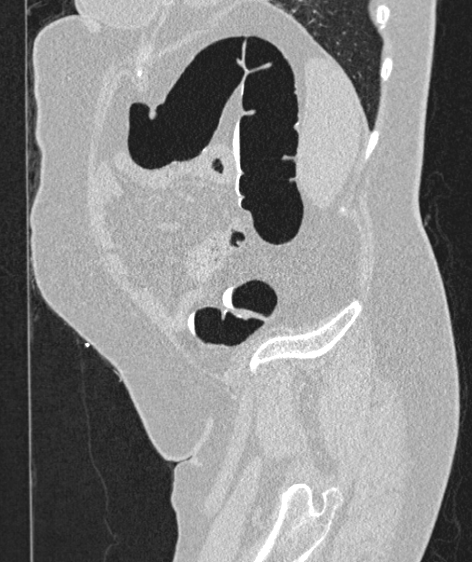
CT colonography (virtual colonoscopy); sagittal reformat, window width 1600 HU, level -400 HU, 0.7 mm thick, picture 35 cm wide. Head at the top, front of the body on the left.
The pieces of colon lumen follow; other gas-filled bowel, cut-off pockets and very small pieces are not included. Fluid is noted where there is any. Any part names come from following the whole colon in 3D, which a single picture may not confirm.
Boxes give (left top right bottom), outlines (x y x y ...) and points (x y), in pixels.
Patient prone (face down): fluid settles along the anterior wall.
The plane lies 11 cm left of the midline. 4 separate pieces of colon lumen.
1. Colon: outline (240 37 244 39 240 58 237 56 235 62 243 73 226 99 207 144 192 158 174 159 152 168 138 164 128 144 132 105 145 105 148 118 155 119 157 107 165 103 181 74 201 51 218 41); 4.3 cm wide.
2. Colon: outline (206 307 219 311 222 321 226 314 230 313 243 320 258 319 262 321 262 324 239 343 230 345 223 342 206 342 196 332 192 332 188 324 190 315); 2.2 cm wide; about 5% fluid, contrast-tagged, about 950 HU, up to 6 mm deep, fluid at (188 313 195 332).
3. Colon: (223 280 276 315); 2.2 cm wide; fluid fills about 15%, tagged (940 HU), up to 10 mm deep, fluid at (223 287 235 306).
4. Colon: (233 37 302 244); 3.9 cm wide; under 5% fluid, tagged bright, near 1030 HU, up to 6 mm deep, fluid at (233 127 240 165).